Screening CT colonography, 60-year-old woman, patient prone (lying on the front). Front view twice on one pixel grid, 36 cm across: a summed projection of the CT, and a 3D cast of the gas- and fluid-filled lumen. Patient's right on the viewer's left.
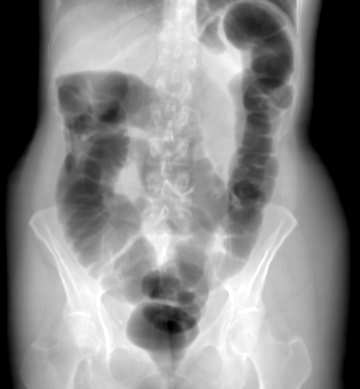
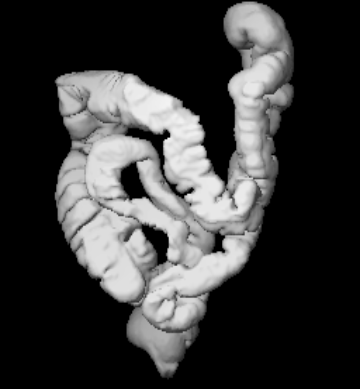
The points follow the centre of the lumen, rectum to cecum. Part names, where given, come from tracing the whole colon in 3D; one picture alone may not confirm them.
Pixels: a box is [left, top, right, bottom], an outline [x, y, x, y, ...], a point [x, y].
Rectum: [165, 372] to [153, 337] to [161, 325] to [171, 318].
Upper rectum or lowest sigmoid colon: [171, 318] to [175, 290] to [171, 274].
Sigmoid colon: [171, 274] to [190, 257] to [197, 225] to [167, 200] to [149, 169] to [129, 146] to [107, 172] to [119, 206] to [157, 215] to [178, 246] to [195, 279] to [184, 313] to [160, 311] to [169, 279] to [207, 281] to [223, 268].
Sigmoid-descending junction: [223, 268] to [243, 242] to [242, 215] to [245, 198].
Descending colon: [245, 198] to [245, 162] to [263, 129] to [259, 99] to [280, 100] to [259, 89] to [266, 52] to [246, 24].
Left colic (splenic) flexure: [246, 24] to [250, 22] to [275, 47] to [279, 64].
Transverse colon: [279, 64] to [261, 79] to [249, 111] to [254, 150] to [255, 184] to [246, 212] to [212, 205] to [193, 172] to [182, 137] to [157, 114] to [126, 98].
Hepatic flexure: [126, 98] to [98, 86] to [76, 105].
Ascending colon: [76, 105] to [104, 129] to [96, 165] to [84, 199] to [87, 214].
Cecum-ascending junction: [87, 214] to [102, 246].
Cecum: [102, 246] to [127, 269].
The colon measures 195 cm along its middle. Lumen volume: 1,810 mL gas, 80 mL fluid. The largest share of the fluid, 40 mL, is in the transverse colon. Widest in the rectum, 4.2 cm. The splenic flexure is 18 cm and the hepatic flexure 11 cm above the top of the iliac crests. The sigmoid colon loops up to 6 cm above the top of the iliac crests.